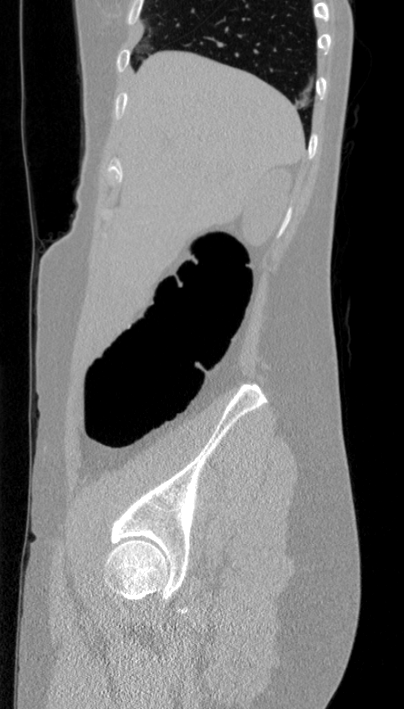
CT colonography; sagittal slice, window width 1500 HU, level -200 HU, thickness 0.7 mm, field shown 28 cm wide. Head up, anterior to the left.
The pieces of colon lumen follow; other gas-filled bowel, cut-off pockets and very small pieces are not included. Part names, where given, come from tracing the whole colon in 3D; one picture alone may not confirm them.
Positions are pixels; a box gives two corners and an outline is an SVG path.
Position: prone (lying on the front), as the fluid layers on the front side.
The plane lies 9 cm right of the midline. One piece of colon lumen.
1. Loop of colon: outline M216 232L226 233L239 242L248 257L244 265L251 272L249 298L226 350L208 369L198 360L193 362L203 373L202 383L174 417L126 445L97 441L88 435L86 424L81 425L77 411L78 388L85 386L90 366L109 347L106 339L117 324L126 319L134 324L145 317L155 303L161 282L173 277L178 288L183 286L177 273L180 266L187 261L195 265L199 262L192 253V245L206 234Z; 6.7 cm wide; a little fluid, not tagged, about 20 HU, fluid at x1=106 y1=319 x2=133 y2=345.